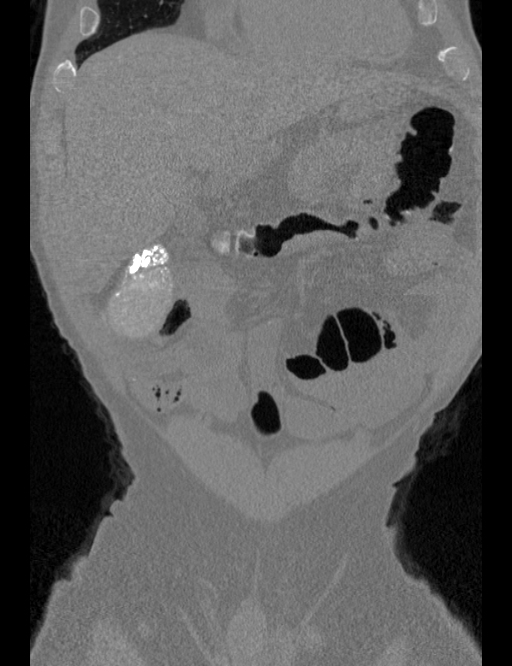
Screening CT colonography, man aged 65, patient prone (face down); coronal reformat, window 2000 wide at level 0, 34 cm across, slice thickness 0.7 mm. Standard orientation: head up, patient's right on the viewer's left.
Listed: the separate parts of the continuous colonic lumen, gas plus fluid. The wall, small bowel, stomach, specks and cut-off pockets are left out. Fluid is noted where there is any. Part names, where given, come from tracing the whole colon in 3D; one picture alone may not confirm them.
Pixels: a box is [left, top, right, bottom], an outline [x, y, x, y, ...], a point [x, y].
4 separate pieces of colon lumen.
| Part | Side | Place | Width | Content |
| --- | --- | --- | --- | --- |
| cecum | on the patient's right | outline [148, 249, 162, 251, 167, 271, 168, 305, 160, 323, 152, 333, 132, 337, 96, 322, 93, 313, 114, 292, 122, 272, 137, 254] | 3.7 cm | filled with fluid, contrast-tagged, about 220 HU |
| transverse colon | near the midline | [213, 232, 256, 254] | 1.4 cm | part gas, part fluid |
| transverse colon | near the midline | outline [301, 214, 303, 220, 305, 214, 308, 217, 314, 217, 324, 224, 330, 224, 333, 228, 335, 226, 339, 229, 315, 228, 304, 230, 303, 233, 294, 231, 290, 237, 280, 243, 279, 250, 276, 253, 273, 253, 271, 256, 263, 253, 261, 247, 264, 241, 262, 240, 266, 236, 262, 233, 257, 235, 260, 233, 257, 230, 258, 226, 261, 226, 258, 229, 261, 231, 265, 226, 269, 226, 272, 230, 277, 230, 287, 218, 296, 218, 298, 222, 300, 219, 298, 216] | 1.2 cm | gas |
| transverse colon near the left colic (splenic) flexure | on the patient's left | outline [427, 108, 438, 108, 452, 117, 451, 144, 446, 151, 450, 158, 448, 169, 444, 176, 437, 178, 437, 190, 429, 190, 432, 199, 420, 206, 399, 207, 397, 211, 401, 218, 392, 217, 387, 212, 387, 201, 392, 200, 391, 196, 404, 182, 398, 171, 398, 165, 404, 160, 403, 142, 407, 135, 415, 137, 418, 134, 412, 118] | 2.9 cm | gas |